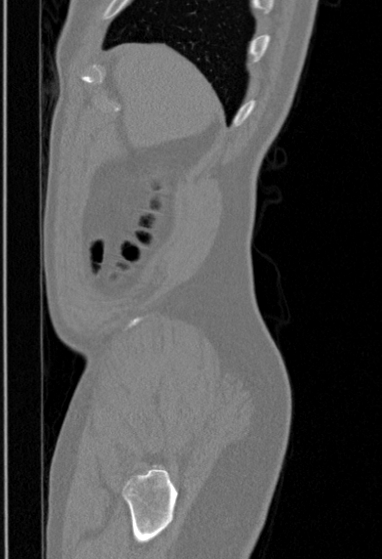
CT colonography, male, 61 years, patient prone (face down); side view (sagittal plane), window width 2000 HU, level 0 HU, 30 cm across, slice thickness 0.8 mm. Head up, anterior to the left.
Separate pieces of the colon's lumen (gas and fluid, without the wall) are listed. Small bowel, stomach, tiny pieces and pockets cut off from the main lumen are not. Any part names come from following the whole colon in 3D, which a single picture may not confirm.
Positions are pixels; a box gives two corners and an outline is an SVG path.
The plane lies 14 cm right of the midline. Colon lumen: one piece.
Cecum near the ascending colon at x1=122 y1=243 x2=138 y2=260: 1.1 cm wide, filled with gas.